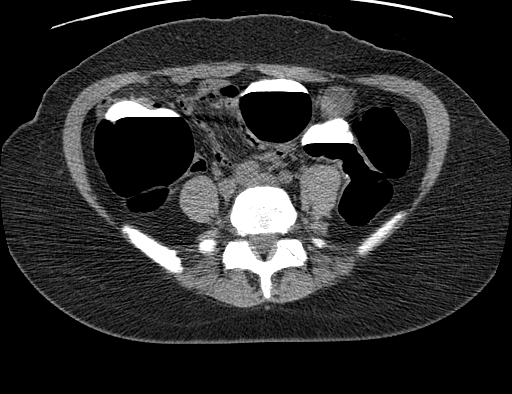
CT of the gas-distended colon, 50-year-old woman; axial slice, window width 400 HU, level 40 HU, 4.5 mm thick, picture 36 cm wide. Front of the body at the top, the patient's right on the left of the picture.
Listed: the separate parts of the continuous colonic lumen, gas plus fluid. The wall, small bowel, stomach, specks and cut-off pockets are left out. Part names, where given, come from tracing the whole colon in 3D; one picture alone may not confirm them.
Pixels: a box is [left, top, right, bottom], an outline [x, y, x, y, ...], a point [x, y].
Patient prone (face down): fluid settles along the anterior wall.
Height: at the top of the iliac crests. The open lumen of the colon shows in 5 places.
1. Cecum, on the patient's right: [96, 101, 192, 195]; 5.1 cm wide; 10% of it is fluid, tagged bright, near 910 HU, up to 14 mm deep, fluid at [116, 101, 177, 120].
2. Cecum near the ascending colon, on the patient's right: outline [155, 192, 164, 192, 163, 194, 164, 195, 162, 197, 161, 200, 157, 205, 151, 208, 142, 208, 141, 209, 142, 210, 146, 210, 135, 209, 133, 208, 136, 208, 137, 207, 136, 206, 132, 206, 130, 205, 130, 204, 132, 203, 130, 202, 132, 200, 136, 200, 137, 198, 139, 198, 142, 196, 144, 197, 146, 196, 149, 196, 150, 194, 152, 193, 154, 193]; 0.9 cm wide; gas-filled, no fluid.
3. Transverse colon, near the midline: [242, 79, 310, 141]; 4.2 cm wide; about 20% fluid, tagged (960 HU), up to 12 mm deep, fluid at [246, 79, 306, 95].
4. Descending colon, on the patient's left: outline [334, 120, 346, 123, 351, 144, 367, 170, 381, 175, 374, 178, 375, 184, 379, 187, 388, 183, 391, 187, 388, 199, 360, 223, 349, 220, 340, 212, 345, 191, 354, 180, 353, 175, 345, 171, 346, 160, 324, 151, 317, 155, 309, 153, 303, 143, 312, 126]; 2.5 cm wide; about 25% fluid, tagged (800 HU), up to 19 mm deep, fluid at [303, 120, 351, 146].
5. Transverse colon, on the patient's left: [358, 110, 409, 176]; 3.2 cm wide; gas only.
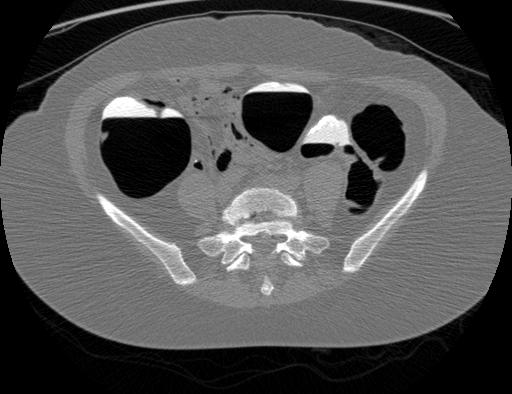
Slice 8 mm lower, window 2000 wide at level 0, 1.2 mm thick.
The open lumen of the colon shows in 6 places.
1. Cecum, on the patient's right: [101, 97, 190, 197]; 5.6 cm wide; about 15% fluid, tagged (950 HU), up to 17 mm deep, fluid at [103, 97, 182, 120].
2. Transverse colon, near the midline: [242, 82, 311, 151]; 4.3 cm wide; fluid fills about 15%, tagged (890 HU), up to 9 mm deep, fluid at [247, 82, 308, 94].
3. Junction of the sigmoid and descending colon, on the patient's left: [301, 115, 335, 157]; 2.1 cm wide; about 70% fluid, tagged (840 HU), up to 22 mm deep, fluid at [303, 115, 335, 145].
4. Descending colon near the sigmoid colon, on the patient's left: [343, 121, 353, 153]; 0.6 cm wide; about 75% fluid, tagged (790 HU), up to 18 mm deep, fluid at [343, 121, 350, 146].
5. Descending colon, on the patient's left: [346, 158, 376, 206]; 1.9 cm wide; no fluid.
6. Transverse colon, on the patient's left: [351, 105, 404, 170]; 3.2 cm wide; gas only.
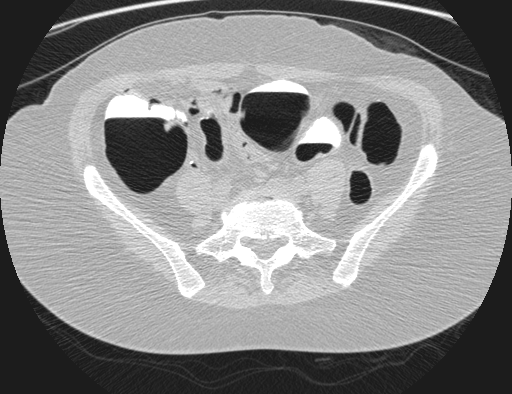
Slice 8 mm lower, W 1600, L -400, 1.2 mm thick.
8 separate pieces of colon lumen.
1. Cecum, on the patient's right: [105, 95, 186, 192]; 4.4 cm wide; fluid fills about 20%, tagged bright, near 950 HU, up to 18 mm deep, fluid at [106, 95, 174, 120].
2. Sigmoid colon, on the patient's right: [201, 119, 222, 159]; 1.1 cm wide; filled with gas.
3. Transverse colon, near the midline: [241, 80, 307, 149]; 3.8 cm wide; about 15% fluid, contrast-tagged, about 900 HU, up to 11 mm deep, fluid at [250, 80, 307, 95].
4. Junction of the sigmoid and descending colon, on the patient's left: outline [322, 117, 329, 119, 334, 124, 334, 144, 331, 144, 330, 148, 325, 152, 319, 150, 308, 159, 299, 159, 296, 151, 300, 141, 313, 123, 318, 118]; 1.9 cm wide; fluid fills about 65%, tagged bright, near 960 HU, up to 20 mm deep, fluid at [300, 117, 334, 144].
5. Transverse colon, on the patient's left: outline [340, 103, 346, 103, 353, 109, 353, 114, 346, 130, 344, 128, 342, 121, 334, 113, 335, 106]; 1.2 cm wide; gas-filled, no fluid.
6. Transverse colon, on the patient's left: [350, 114, 359, 143]; 0.4 cm wide; filled with gas.
7. Descending colon, on the patient's left: [350, 172, 370, 203]; 1.3 cm wide; no fluid.
8. Transverse colon, on the patient's left: [362, 102, 400, 163]; 2.5 cm wide; gas only.